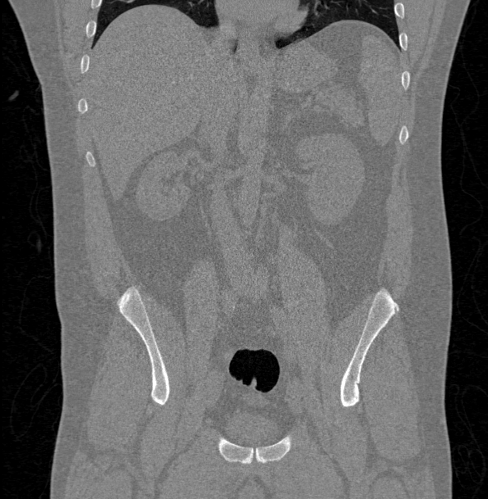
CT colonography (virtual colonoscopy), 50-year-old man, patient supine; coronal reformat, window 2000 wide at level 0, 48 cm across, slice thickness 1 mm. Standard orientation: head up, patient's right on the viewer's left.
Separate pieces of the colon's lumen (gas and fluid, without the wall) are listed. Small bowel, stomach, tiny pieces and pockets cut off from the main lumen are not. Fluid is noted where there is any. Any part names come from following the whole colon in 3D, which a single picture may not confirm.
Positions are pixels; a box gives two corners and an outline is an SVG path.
One piece of colon lumen.
Sigmoid colon near the rectum, near the midline, at x1=229 y1=350 x2=278 y2=391: 2.8 cm wide.